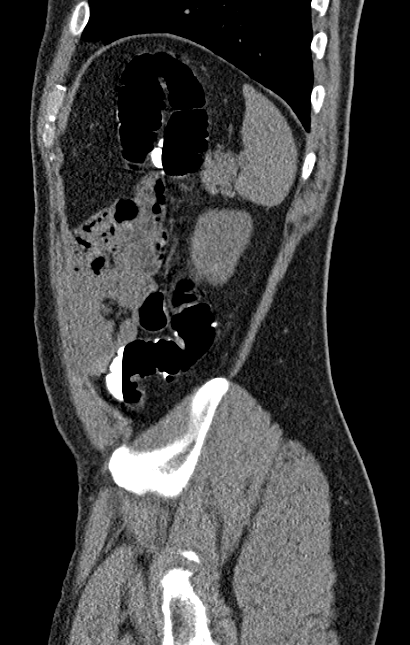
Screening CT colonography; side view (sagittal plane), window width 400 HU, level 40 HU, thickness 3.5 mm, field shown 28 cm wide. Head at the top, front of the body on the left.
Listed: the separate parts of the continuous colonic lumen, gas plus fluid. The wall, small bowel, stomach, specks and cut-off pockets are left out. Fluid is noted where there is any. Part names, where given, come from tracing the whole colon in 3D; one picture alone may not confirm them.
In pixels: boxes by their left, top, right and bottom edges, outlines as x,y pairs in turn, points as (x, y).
Position: prone (lying on the front), as the fluid layers on the front side.
The plane lies 10 cm left of the midline. Colon lumen: 3 pieces.
| Part | Place | Width | Content |
| --- | --- | --- | --- |
| descending colon near the sigmoid colon | outline (200,305,205,305,206,312,212,317,208,324,212,336,205,349,185,368,179,367,173,373,155,365,153,372,128,375,127,381,137,392,136,398,116,396,109,388,107,377,112,372,110,368,119,348,138,340,146,345,155,345,163,340,166,343,171,341,178,350,187,353,187,340,174,327,174,317) | 2.1 cm | 15% of it is fluid, contrast-tagged, about 1190 HU, up to 13 mm deep, fluid at (l=107, t=347, r=125, b=398) |
| stretch from the descending colon to the transverse colon | outline (147,55,164,56,185,67,198,84,203,102,189,107,173,106,167,78,156,75,162,94,159,124,148,131,154,135,149,141,150,148,137,161,124,154,129,151,122,138,119,99,123,87,128,86,124,81,127,68) | 2.8 cm | gas |
| descending colon | (l=152, t=110, r=206, b=173) | 2.5 cm | about 10% fluid, tagged (880 HU), up to 9 mm deep, fluid at (l=152, t=140, r=164, b=168) |